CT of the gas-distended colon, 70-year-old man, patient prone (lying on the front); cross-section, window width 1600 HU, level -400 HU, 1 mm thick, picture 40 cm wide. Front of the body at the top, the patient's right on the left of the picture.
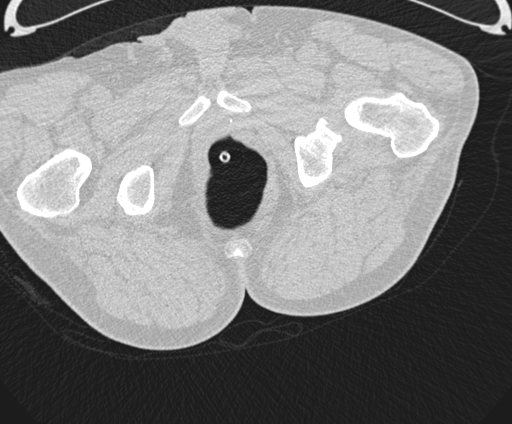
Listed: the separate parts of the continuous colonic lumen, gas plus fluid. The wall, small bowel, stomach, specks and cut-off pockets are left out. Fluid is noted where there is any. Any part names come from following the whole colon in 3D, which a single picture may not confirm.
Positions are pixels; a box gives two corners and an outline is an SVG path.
Height: about 19 cm below the top of the iliac crests. The open lumen of the colon shows in one place.
1. Rectum, near the midline: x1=207 y1=137 x2=266 y2=227; 4.2 cm wide.